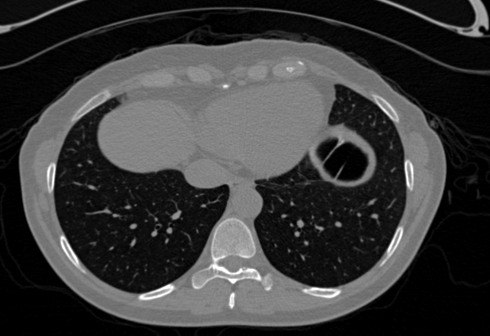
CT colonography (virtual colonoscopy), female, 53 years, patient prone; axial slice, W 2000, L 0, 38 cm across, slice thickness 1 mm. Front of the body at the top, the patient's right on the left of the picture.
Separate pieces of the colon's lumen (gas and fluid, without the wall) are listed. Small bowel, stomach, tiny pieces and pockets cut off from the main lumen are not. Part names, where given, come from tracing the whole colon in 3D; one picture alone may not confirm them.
Positions are pixels; a box gives two corners and an outline is an SVG path.
The slice lies about 24 cm above the top of the iliac crests. Colon lumen: 2 pieces.
1. Left colic (splenic) flexure, on the patient's left: x1=318 y1=140 x2=336 y2=159; 0.8 cm wide; no fluid.
2. Left colic (splenic) flexure, on the patient's left: x1=324 y1=143 x2=366 y2=179; 1.7 cm wide; gas only.